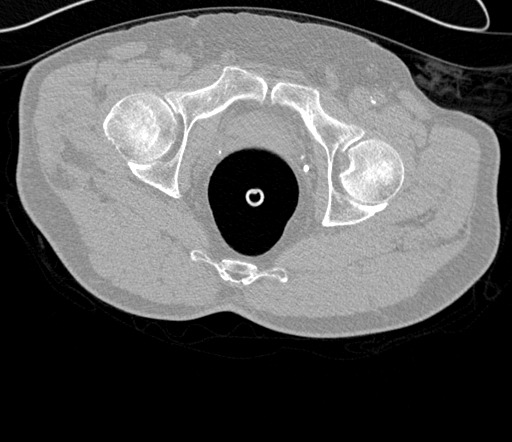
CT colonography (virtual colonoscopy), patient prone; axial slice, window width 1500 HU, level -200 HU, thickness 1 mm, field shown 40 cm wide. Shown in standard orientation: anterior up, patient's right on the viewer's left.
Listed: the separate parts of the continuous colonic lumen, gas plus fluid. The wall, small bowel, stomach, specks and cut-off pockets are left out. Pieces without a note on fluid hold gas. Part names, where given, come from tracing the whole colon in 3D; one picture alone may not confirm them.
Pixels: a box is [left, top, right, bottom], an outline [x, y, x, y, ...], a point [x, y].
Height: about 13 cm below the top of the iliac crests. One piece of colon lumen.
1. Rectum, near the midline: [208, 149, 298, 254] (without the non-lumen island at outline [251, 187, 259, 187, 263, 190, 265, 195, 264, 201, 257, 207, 249, 206, 244, 198, 246, 190]); 3.7 cm wide; gas-filled; some tagged residue lies along the wall.